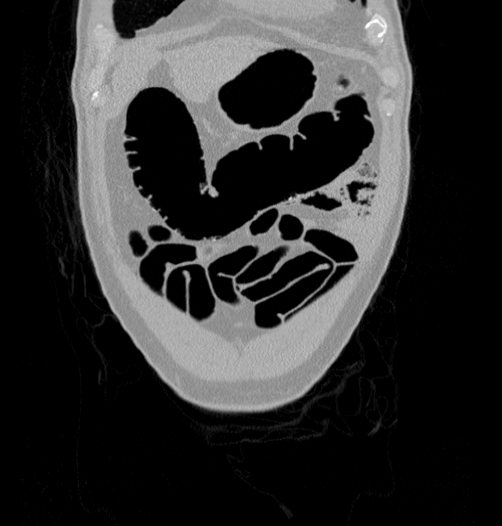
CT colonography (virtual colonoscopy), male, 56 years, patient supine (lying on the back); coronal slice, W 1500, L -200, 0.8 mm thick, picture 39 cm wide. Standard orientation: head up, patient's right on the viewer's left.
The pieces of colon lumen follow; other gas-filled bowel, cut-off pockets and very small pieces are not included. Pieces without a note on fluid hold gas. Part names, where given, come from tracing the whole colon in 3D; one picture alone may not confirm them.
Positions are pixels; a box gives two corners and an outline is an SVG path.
Colon lumen: one piece.
1. Transverse colon running into the right colic (hepatic) flexure, across the midline: outline M149 88H163L184 104L203 161L198 190L213 199L219 195L213 174L229 152L252 142L261 150V140L270 135L287 137L292 150L295 135L307 138L300 122L323 112L338 121L341 111L335 106L343 98L364 100L368 115L362 116L373 133L353 164L328 182L258 209L223 235L188 238L152 205V193L144 197L143 186L134 181L141 167L130 166L128 156L138 151L125 143L138 138L125 132L128 108Z; 5.0 cm wide.